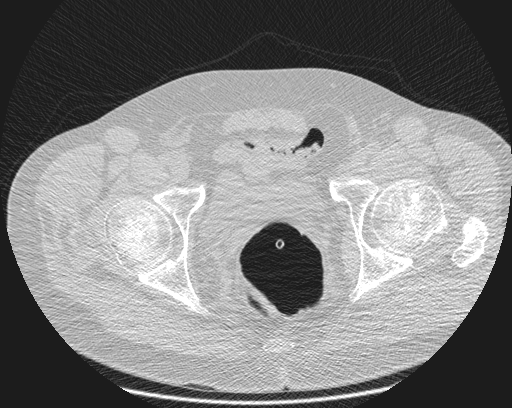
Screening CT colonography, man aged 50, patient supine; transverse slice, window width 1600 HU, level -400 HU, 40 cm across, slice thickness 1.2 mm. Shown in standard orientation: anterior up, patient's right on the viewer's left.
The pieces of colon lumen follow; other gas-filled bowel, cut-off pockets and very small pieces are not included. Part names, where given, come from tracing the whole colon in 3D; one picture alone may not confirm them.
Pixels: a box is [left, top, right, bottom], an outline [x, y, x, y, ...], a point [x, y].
The slice lies about 18 cm below the iliac crests. The open lumen of the colon shows in one place.
Rectum, near the midline, at [240, 223, 322, 314]: 5.3 cm wide, gas only.